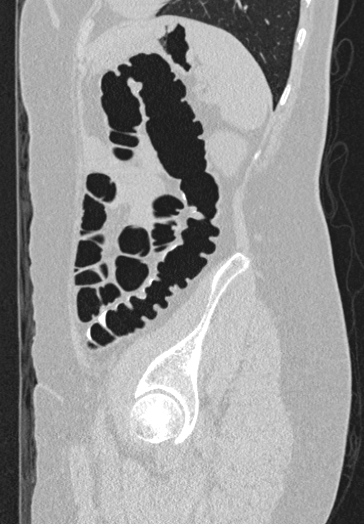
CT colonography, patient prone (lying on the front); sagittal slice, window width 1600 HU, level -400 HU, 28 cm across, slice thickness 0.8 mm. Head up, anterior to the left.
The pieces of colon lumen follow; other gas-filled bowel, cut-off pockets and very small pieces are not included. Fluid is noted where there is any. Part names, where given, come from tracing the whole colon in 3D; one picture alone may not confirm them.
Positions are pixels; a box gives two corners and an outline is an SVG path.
The plane lies 8 cm left of the midline. The open lumen of the colon shows in 3 places.
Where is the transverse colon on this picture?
x1=114 y1=148 x2=131 y2=159, 0.9 cm wide.
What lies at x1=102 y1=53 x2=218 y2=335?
Stretch from the junction of the sigmoid and descending colon to the left colic (splenic) flexure, 3.6 cm wide, gas-filled; some tagged residue lies along the wall.
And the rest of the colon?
Junction of the sigmoid and descending colon, outline M95 323L99 324L100 327L107 332L113 339L102 345L91 337H88L86 333L88 330L91 329L93 324Z, 1.1 cm wide, gas, with bright residue at its wall.